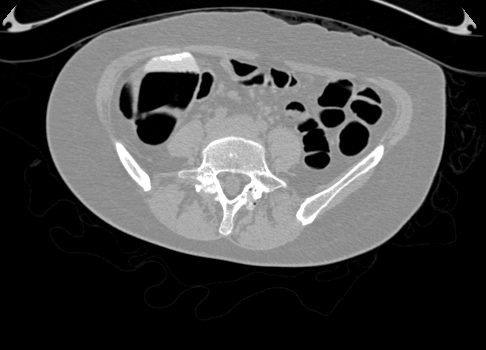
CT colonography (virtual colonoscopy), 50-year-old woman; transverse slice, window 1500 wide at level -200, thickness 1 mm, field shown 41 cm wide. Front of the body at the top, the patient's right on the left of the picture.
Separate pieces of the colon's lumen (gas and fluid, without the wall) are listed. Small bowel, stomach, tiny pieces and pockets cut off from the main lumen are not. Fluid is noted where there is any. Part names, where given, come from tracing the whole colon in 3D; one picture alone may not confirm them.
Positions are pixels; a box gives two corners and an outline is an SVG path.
Position: prone (lying on the front), as the fluid layers on the anterior side.
Height: about 1 cm below the iliac crests. Colon lumen: 4 pieces.
1. Loop of colon, on the patient's right: x1=120 y1=87 x2=131 y2=117; 1.0 cm wide.
2. Loop of colon, on the patient's right: x1=136 y1=114 x2=175 y2=144; 2.4 cm wide.
3. Loop of colon, on the patient's right: x1=138 y1=52 x2=200 y2=112; 4.0 cm wide; 35% of it is fluid, tagged (280 HU), up to 19 mm deep, fluid at x1=144 y1=52 x2=200 y2=74.
4. Loop of colon, on the patient's left: x1=340 y1=122 x2=368 y2=154; 2.2 cm wide.